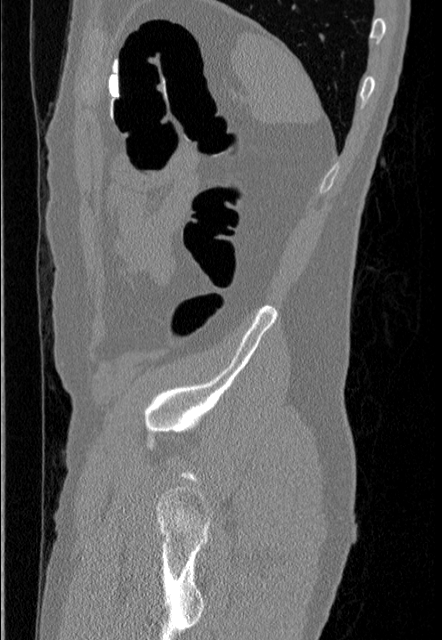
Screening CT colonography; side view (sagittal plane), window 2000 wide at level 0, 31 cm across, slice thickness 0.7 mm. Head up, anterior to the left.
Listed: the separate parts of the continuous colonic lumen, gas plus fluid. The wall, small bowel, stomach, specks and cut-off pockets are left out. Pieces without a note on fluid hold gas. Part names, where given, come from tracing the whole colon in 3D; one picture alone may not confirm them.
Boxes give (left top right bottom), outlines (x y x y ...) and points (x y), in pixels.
Position: prone (lying on the front), as the fluid layers on the anterior side.
The plane lies 10 cm left of the midline. The open lumen of the colon shows in 3 places.
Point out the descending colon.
Stretch from the descending colon to the transverse colon, outline (158 19 182 26 195 40 205 85 215 105 213 115 224 120 226 134 234 138 224 150 199 150 198 141 188 137 171 111 161 54 156 51 146 61 156 67 159 82 155 89 165 105 159 122 171 123 177 144 162 167 140 169 127 152 130 132 121 131 110 118 109 79 129 35 142 24), 3.6 cm wide, about 5% fluid, tagged bright, near 1370 HU, up to 9 mm deep, fluid at (109 59 121 118); (184 188 238 286), 2.5 cm wide.
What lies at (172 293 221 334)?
Junction of the sigmoid and descending colon, 2.0 cm wide.